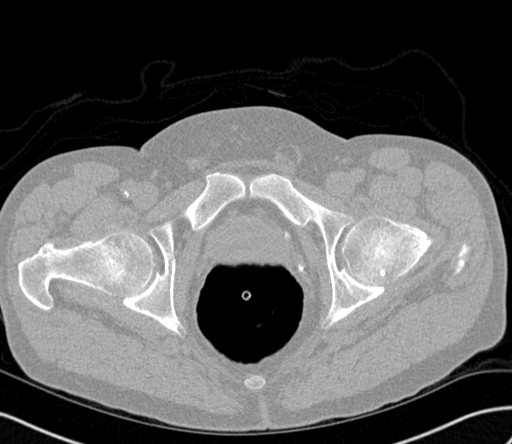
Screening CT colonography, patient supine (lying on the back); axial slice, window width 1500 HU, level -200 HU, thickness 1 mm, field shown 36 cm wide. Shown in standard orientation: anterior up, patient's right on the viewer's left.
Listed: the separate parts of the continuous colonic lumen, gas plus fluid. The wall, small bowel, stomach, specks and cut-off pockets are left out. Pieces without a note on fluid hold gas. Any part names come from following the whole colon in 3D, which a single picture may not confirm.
Boxes give (left top right bottom), outlines (x y x y ...) and points (x y), in pixels.
The slice lies about 16 cm below the top of the iliac crests. One piece of colon lumen.
1. Rectum, near the midline: (197 265 302 362); 6.6 cm wide.